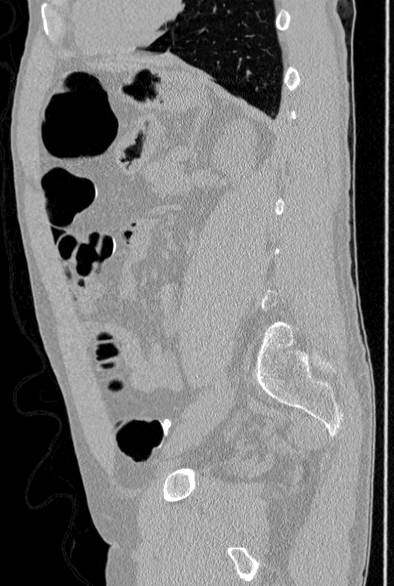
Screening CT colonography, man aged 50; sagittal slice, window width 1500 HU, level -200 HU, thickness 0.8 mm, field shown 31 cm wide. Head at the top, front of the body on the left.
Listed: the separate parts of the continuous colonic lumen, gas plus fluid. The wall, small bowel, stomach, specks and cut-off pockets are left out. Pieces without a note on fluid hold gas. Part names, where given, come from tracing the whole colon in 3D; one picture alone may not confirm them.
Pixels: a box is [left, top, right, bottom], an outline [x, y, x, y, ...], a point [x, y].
Position: supine (face up), as the fluid layers on the posterior side.
The plane lies 5 cm left of the midline. The open lumen of the colon shows in 6 places.
| Part | Place | Width | Content |
| --- | --- | --- | --- |
| loop of colon | [42, 72, 117, 157] | 5.1 cm | gas |
| loop of colon | [42, 168, 94, 225] | 3.1 cm | gas |
| loop of colon | [59, 236, 76, 258] | 1.1 cm | gas |
| loop of colon | outline [94, 233, 98, 235, 93, 247, 95, 252, 99, 256, 101, 255, 103, 240, 105, 237, 111, 239, 111, 252, 108, 256, 100, 261, 98, 259, 92, 261, 90, 263, 91, 265, 89, 272, 86, 275, 81, 275, 77, 270, 77, 253, 81, 244, 88, 245, 90, 243, 90, 236] | 1.4 cm | gas, with bright residue at its wall |
| loop of colon | [97, 343, 116, 359] | 1.1 cm | gas |
| loop of colon | [117, 420, 170, 461] | 2.7 cm | fluid fills about 10%, tagged bright, near 780 HU, up to 9 mm deep, fluid at [159, 422, 170, 444] |